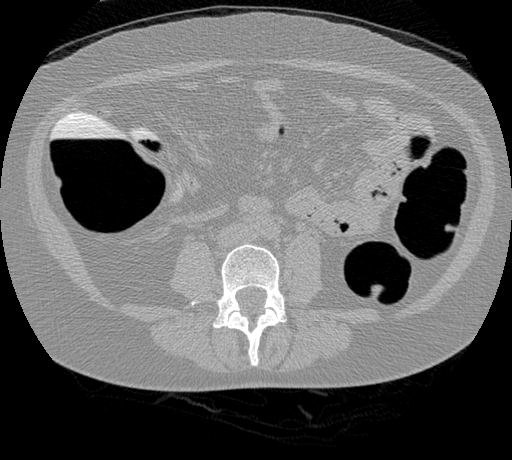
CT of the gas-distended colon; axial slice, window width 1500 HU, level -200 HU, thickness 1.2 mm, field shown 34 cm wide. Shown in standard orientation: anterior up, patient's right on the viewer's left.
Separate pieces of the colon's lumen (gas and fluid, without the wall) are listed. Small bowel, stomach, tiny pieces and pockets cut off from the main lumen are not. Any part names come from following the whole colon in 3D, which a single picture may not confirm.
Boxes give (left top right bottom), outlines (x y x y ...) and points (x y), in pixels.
Patient prone (lying on the front): fluid settles along the front wall.
Level: about 3 cm above the top of the iliac crests. The open lumen of the colon shows in 4 places.
1. Stretch from the ascending colon to the cecum, on the patient's right: (50 109 164 232); 5.7 cm wide; fluid fills about 15%, tagged (330 HU), up to 22 mm deep, fluid at (50 109 128 141).
2. Cecum, on the patient's right: (138 127 159 150); 1.0 cm wide; about 65% fluid, tagged bright, near 250 HU, up to 10 mm deep, fluid at (138 127 157 141).
3. Descending colon, on the patient's left: (344 242 410 303); 2.7 cm wide; no fluid.
4. Transverse colon, on the patient's left: (395 148 465 258); 3.5 cm wide; gas-filled, no fluid.